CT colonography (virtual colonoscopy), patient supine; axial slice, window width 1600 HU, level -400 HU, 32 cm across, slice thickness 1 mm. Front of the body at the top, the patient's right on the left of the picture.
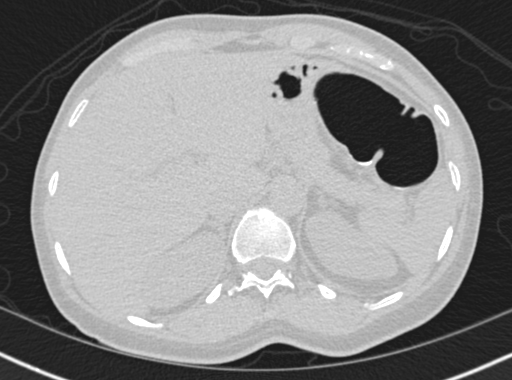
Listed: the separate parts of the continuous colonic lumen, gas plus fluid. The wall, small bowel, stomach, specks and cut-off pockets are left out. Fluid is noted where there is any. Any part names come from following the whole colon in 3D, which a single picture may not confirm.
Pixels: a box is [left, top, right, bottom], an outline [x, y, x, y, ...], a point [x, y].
Height: about 16 cm above the top of the iliac crests. The open lumen of the colon shows in one place.
1. Left colic (splenic) flexure, on the patient's left: outline [333, 74, 365, 79, 397, 99, 403, 106, 401, 116, 412, 108, 411, 118, 423, 115, 430, 121, 437, 158, 428, 176, 408, 185, 391, 184, 376, 168, 384, 154, 381, 147, 368, 160, 358, 160, 332, 134, 319, 109, 315, 89, 322, 78]; 4.2 cm wide.